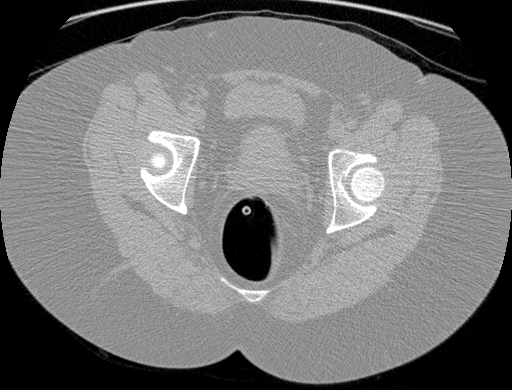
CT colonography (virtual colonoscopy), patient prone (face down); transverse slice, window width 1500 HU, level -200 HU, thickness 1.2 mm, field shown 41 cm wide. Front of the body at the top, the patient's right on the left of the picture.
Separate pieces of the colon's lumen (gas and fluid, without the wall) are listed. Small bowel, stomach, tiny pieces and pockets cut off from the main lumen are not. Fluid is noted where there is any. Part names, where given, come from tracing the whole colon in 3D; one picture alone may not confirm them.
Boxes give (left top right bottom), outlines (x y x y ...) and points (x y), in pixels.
Level: about 12 cm below the top of the iliac crests. One piece of colon lumen.
1. Rectum, near the midline: (223 200 274 280); 3.8 cm wide.